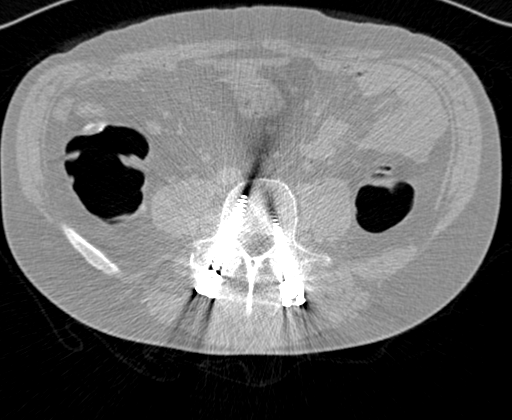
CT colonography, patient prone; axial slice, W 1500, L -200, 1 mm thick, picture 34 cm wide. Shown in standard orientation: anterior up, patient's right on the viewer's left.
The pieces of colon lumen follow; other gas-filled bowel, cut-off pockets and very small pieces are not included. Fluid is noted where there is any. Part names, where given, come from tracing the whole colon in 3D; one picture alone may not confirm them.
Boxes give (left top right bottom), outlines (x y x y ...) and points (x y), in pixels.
Height: at the iliac crests. Colon lumen: 2 pieces.
1. Ascending colon near the cecum, on the patient's right: (65 126 147 217); 3.7 cm wide; gas-filled; some tagged residue lies along the wall.
2. Descending colon near the sigmoid colon, on the patient's left: (356 183 412 231); 2.7 cm wide.
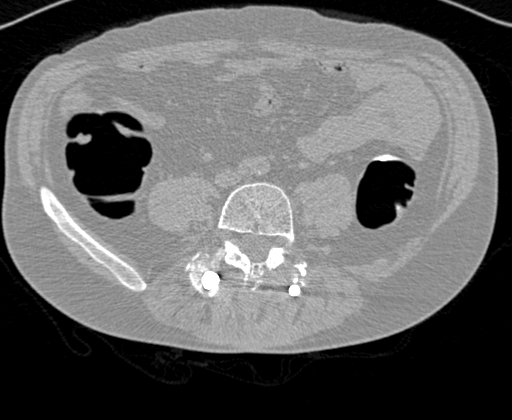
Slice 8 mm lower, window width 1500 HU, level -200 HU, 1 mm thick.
The open lumen of the colon shows in 3 places.
1. Ascending colon near the cecum, on the patient's right: (66 113 151 194); 3.9 cm wide.
2. Ascending colon, on the patient's right: (89 199 133 217); 1.0 cm wide.
3. Junction of the sigmoid and descending colon, on the patient's left: (356 155 414 227); 2.7 cm wide; 5% of it is fluid, tagged bright, near 860 HU, up to 5 mm deep, fluid at (374 155 398 161).
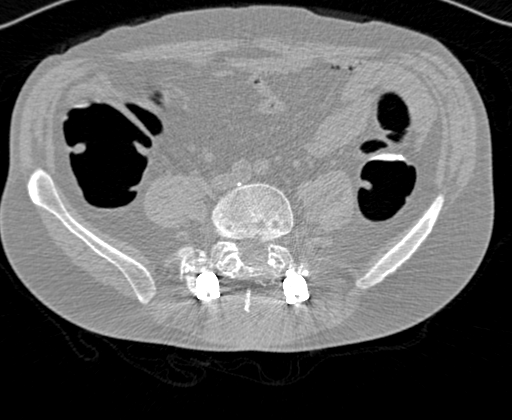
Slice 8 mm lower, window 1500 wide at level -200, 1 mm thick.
The open lumen of the colon shows in 5 places.
1. Ascending colon near the cecum, on the patient's right: (64 104 150 207); 3.8 cm wide.
2. Cecum near the ascending colon, on the patient's right: outline (127 104 135 105 154 115 161 125 160 131 158 133 153 134 135 113 127 106); 0.9 cm wide.
3. Junction of the sigmoid and descending colon, on the patient's left: (358 154 415 219); 2.7 cm wide; fluid fills about 10%, tagged (730 HU), up to 6 mm deep, fluid at (372 154 404 162).
4. Junction of the sigmoid and descending colon, on the patient's left: (361 141 385 152); 0.7 cm wide.
5. Sigmoid colon near the descending colon, on the patient's left: (378 94 408 140); 1.8 cm wide.